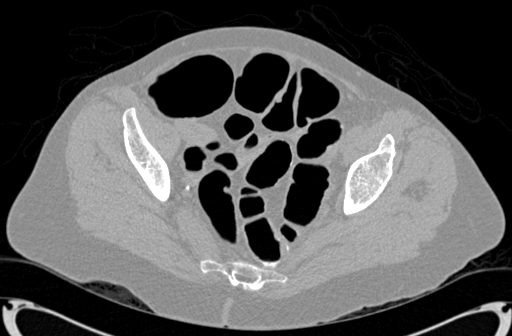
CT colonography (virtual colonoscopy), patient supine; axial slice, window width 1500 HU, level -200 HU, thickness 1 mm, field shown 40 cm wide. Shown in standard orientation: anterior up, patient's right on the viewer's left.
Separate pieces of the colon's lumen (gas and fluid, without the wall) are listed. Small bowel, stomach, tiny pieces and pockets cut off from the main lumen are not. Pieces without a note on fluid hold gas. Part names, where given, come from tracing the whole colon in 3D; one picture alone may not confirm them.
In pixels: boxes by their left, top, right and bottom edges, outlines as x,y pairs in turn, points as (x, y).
The slice lies about 11 cm below the iliac crests. 11 separate pieces of colon lumen.
Cecum, on the patient's right, at (l=149, t=55, r=232, b=116): 4.4 cm wide. Upper rectum or lowest sigmoid colon, near the midline, at outline (214,171,222,172,229,180,228,186,224,185,222,191,230,196,233,206,234,241,223,237,216,229,199,197,200,182): 2.1 cm wide. Transverse colon, near the midline, at (l=235, t=53, r=288, b=112): 3.2 cm wide. Sigmoid colon, near the midline, at (l=240, t=197, r=263, b=216): 1.4 cm wide. Sigmoid colon, near the midline, at outline (263,218,266,220,273,238,278,243,278,263,273,266,263,263,262,259,255,253,249,243,245,229,246,225): 1.9 cm wide, 10% of it is fluid, contrast-tagged, about 400 HU, up to 6 mm deep, fluid at (l=262, t=259, r=278, b=266). Sigmoid colon, near the midline, at outline (276,141,281,141,288,145,290,161,286,170,272,185,259,187,250,183,246,177,251,166): 2.3 cm wide. Transverse colon, on the patient's left, at outline (295,74,295,89,291,102,293,124,286,130,271,129,267,127,262,120,271,111,276,103,277,104,282,101,283,96,288,89,289,83): 1.9 cm wide. Sigmoid colon, on the patient's left, at (l=281, t=225, r=295, b=240): 0.8 cm wide. Sigmoid colon, on the patient's left, at (l=284, t=164, r=328, b=224): 2.6 cm wide. Transverse colon, on the patient's left, at outline (303,69,314,71,332,84,338,92,338,100,333,108,319,116,305,116,306,123,299,126,297,116,299,99,303,90,301,75): 2.7 cm wide. Sigmoid colon, on the patient's left, at outline (328,119,338,123,340,129,338,137,332,143,327,144,319,155,301,157,298,154,297,149,300,138,309,132,309,127,313,123): 1.9 cm wide.
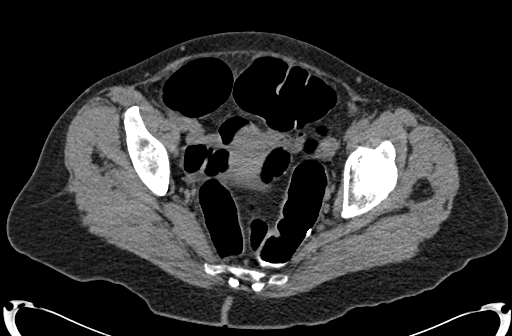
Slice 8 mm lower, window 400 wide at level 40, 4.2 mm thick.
6 separate pieces of colon lumen.
Cecum, on the patient's right, at (l=165, t=59, r=231, b=115): 4.0 cm wide. Upper rectum or lowest sigmoid colon, near the midline, at (l=200, t=183, r=241, b=254): 2.4 cm wide. Transverse colon, on the patient's left, at outline (267,58,285,64,284,74,274,87,277,97,291,70,297,67,305,71,303,89,314,78,324,85,325,112,298,127,299,121,294,116,291,127,280,129,272,126,263,115,243,108,235,99,235,84,258,60): 3.1 cm wide. Sigmoid colon, near the midline, at (l=252, t=223, r=265, b=247): 0.9 cm wide. Sigmoid colon, on the patient's left, at outline (307,162,316,163,324,175,325,183,316,217,283,265,266,265,261,261,264,260,263,255,270,238,284,240,278,225,281,221,288,221,284,208,291,199,289,190,294,173,300,165): 2.5 cm wide, 5% of it is fluid, contrast-tagged, about 330 HU, up to 6 mm deep, fluid at (l=261, t=259, r=284, b=266). Sigmoid colon, near the midline, at (l=266, t=151, r=287, b=173): 1.4 cm wide.
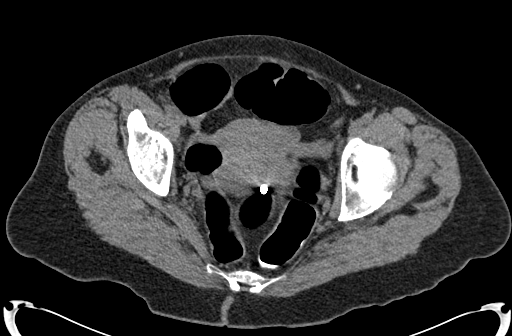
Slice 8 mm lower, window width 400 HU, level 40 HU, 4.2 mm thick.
8 separate pieces of colon lumen.
Cecum, on the patient's right, at (l=172, t=66, r=228, b=113): 3.2 cm wide. Upper rectum or lowest sigmoid colon, near the midline, at (l=207, t=197, r=225, b=238): 1.4 cm wide. Upper rectum or lowest sigmoid colon, near the midline, at (l=215, t=237, r=241, b=260): 1.7 cm wide. Transverse colon, on the patient's left, at (l=236, t=65, r=323, b=123): 3.5 cm wide. Rectum, near the midline, at (l=243, t=196, r=267, b=223): 1.6 cm wide. Sigmoid colon, on the patient's left, at outline (293,201,313,211,312,223,306,235,287,258,275,267,264,266,261,264,263,247,283,223,288,207): 2.2 cm wide, fluid fills about 5%, tagged bright, near 390 HU, up to 6 mm deep, fluid at (l=261, t=260, r=277, b=267). Sigmoid colon, on the patient's left, at (l=296, t=191, r=314, b=200): 0.5 cm wide. Sigmoid colon, on the patient's left, at (l=299, t=170, r=316, b=188): 1.1 cm wide.